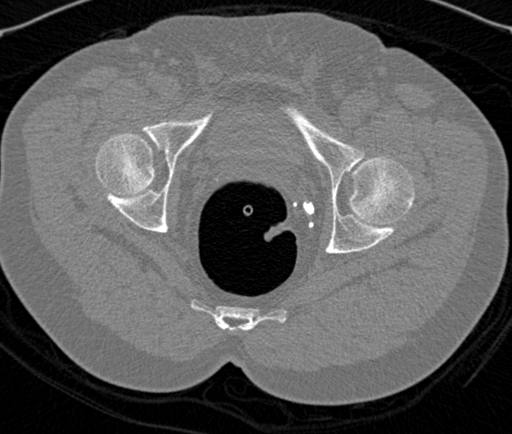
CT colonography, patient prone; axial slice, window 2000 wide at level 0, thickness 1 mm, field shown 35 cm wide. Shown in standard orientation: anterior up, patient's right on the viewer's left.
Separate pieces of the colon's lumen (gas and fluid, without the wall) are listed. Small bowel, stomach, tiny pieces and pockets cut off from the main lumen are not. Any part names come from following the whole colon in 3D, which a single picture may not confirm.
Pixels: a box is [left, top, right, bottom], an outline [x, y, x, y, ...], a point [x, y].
Level: about 13 cm below the top of the iliac crests. One piece of colon lumen.
1. Rectum, near the midline: [199, 182, 296, 295]; 4.5 cm wide; gas-filled, no fluid.